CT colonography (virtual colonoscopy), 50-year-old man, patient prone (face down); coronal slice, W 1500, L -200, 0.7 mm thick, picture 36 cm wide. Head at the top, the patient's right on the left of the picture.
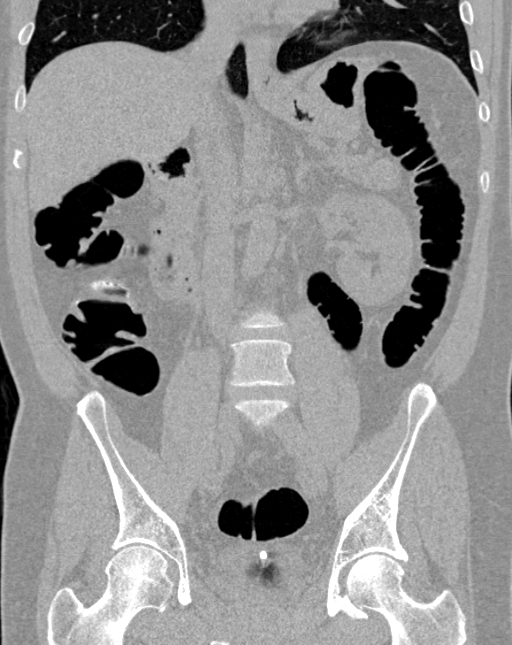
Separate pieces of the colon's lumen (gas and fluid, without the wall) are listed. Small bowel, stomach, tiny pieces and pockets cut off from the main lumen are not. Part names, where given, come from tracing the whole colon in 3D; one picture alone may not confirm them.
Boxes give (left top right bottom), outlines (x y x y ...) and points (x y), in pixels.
Colon lumen: 8 pieces.
Transverse colon running into the right colic (hepatic) flexure, on the patient's right, at outline (126 161 138 163 143 172 138 189 126 197 107 189 112 203 104 211 98 209 91 214 99 217 100 222 90 226 88 237 77 241 76 254 81 256 101 232 108 236 115 231 122 239 117 254 107 261 90 263 70 258 63 266 57 265 46 254 52 244 37 242 36 217 48 207 59 209 64 197 75 187 92 181 113 164): 2.7 cm wide, gas only. Cecum near the ascending colon, on the patient's right, at outline (84 301 125 304 133 314 140 315 145 328 144 335 119 329 113 335 132 343 109 345 95 357 82 360 72 350 76 344 67 342 64 338 77 336 73 330 65 329 64 323 68 315 82 323 87 322 78 305): 2.3 cm wide, filled with gas. Cecum, on the patient's right, at outline (136 347 141 347 151 353 158 367 157 381 149 391 138 395 107 380 92 369 108 356): 2.9 cm wide, no fluid. Sigmoid colon, near the midline, at (219 489 307 539): 3.1 cm wide, gas-filled, no fluid. Rectum, near the midline, at (238 584 284 605): 1.5 cm wide, filled with fluid, not tagged, about 30 HU. Descending colon near the left colic (splenic) flexure, on the patient's left, at outline (374 71 398 72 414 86 413 106 404 105 402 109 404 112 413 110 417 122 423 124 425 140 433 153 411 169 401 162 417 147 394 154 393 146 384 146 368 121 364 82): 2.9 cm wide, no fluid. Descending colon, on the patient's left, at outline (422 269 447 276 443 304 438 315 430 322 431 327 426 335 421 336 421 345 414 343 415 350 401 365 390 366 383 352 385 331 403 306 416 309 423 307 411 299 412 294 416 297 421 294 414 290 412 284): 2.3 cm wide, no fluid. Descending colon, on the patient's left, at (415 164 463 267): 2.7 cm wide, filled with gas.